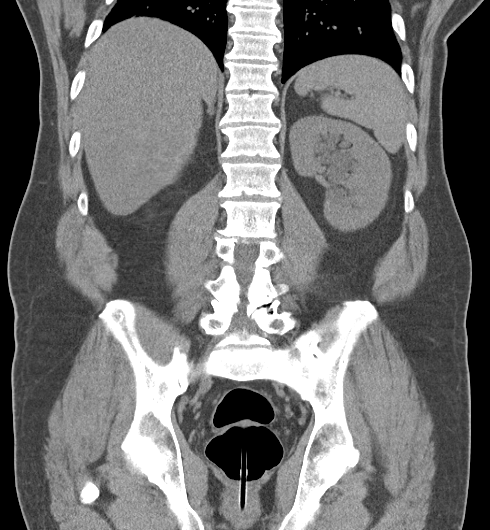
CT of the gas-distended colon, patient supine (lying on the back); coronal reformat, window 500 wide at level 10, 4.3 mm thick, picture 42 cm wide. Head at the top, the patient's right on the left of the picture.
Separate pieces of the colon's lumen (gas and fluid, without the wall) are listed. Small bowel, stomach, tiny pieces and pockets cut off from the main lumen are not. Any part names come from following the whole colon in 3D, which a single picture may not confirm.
In pixels: boxes by their left, top, right and bottom edges, outlines as x,y pairs in turn, points as (x, y).
The open lumen of the colon shows in 3 places.
1. Rectum, near the midline: outline (232,428,239,429,241,437,238,478,230,477,206,452,208,445,213,439,224,436); 2.5 cm wide; gas only.
2. Rectum, near the midline: (l=214, t=390, r=273, b=425); 2.2 cm wide; no fluid.
3. Rectum, near the midline: (l=246, t=427, r=281, b=479); 2.9 cm wide; no fluid.